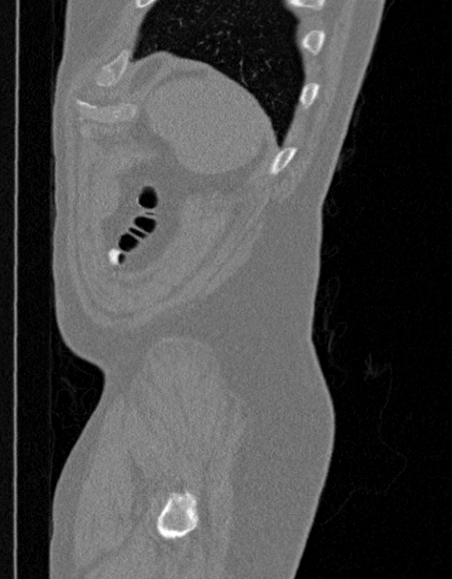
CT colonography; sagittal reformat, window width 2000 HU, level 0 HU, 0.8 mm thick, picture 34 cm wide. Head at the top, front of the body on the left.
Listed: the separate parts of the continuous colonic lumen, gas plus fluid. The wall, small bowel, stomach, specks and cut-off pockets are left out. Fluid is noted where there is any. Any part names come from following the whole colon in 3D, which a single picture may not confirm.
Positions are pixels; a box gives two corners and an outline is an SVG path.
Position: prone (lying on the front), as the fluid layers on the anterior side.
The plane lies 15 cm left of the midline. 3 separate pieces of colon lumen.
Colonic loop at outline M126 234L132 236L136 240V242L132 247H129L127 250L121 249L118 252V254L121 255L122 258L118 260L116 264H110L108 253L114 248H122L119 244L121 242L122 235Z: 1.0 cm wide, 45% of it is fluid, tagged bright, near 700 HU, up to 11 mm deep, fluid at x1=108 y1=248 x2=122 y2=264. Colonic loop at x1=135 y1=218 x2=153 y2=231: 0.8 cm wide. Colonic loop at x1=140 y1=190 x2=155 y2=207: 1.1 cm wide.